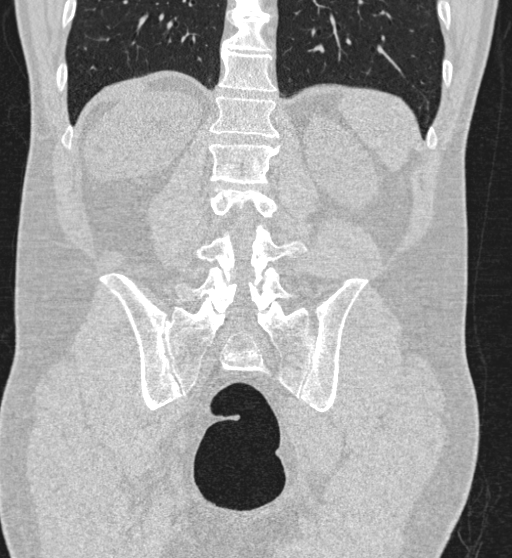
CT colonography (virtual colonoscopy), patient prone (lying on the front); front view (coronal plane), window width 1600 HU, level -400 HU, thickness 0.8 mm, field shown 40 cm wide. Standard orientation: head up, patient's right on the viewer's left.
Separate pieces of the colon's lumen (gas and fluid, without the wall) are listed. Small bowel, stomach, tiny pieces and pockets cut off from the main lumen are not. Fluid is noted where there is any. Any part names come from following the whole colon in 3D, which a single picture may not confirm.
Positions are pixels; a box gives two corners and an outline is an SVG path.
The open lumen of the colon shows in one place.
Rectum near the sigmoid colon, near the midline, at x1=194 y1=384 x2=284 y2=510: 6.4 cm wide.